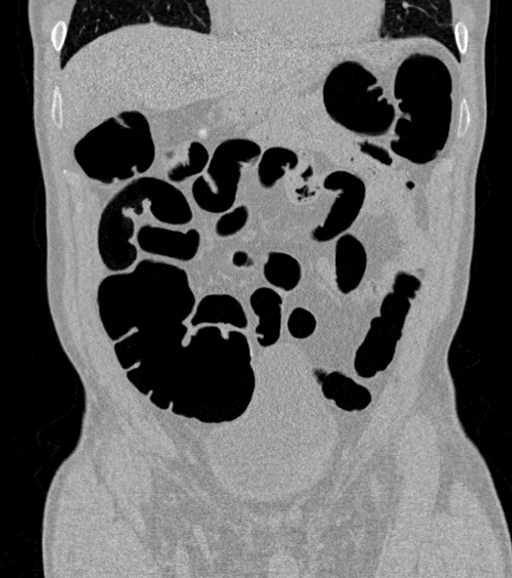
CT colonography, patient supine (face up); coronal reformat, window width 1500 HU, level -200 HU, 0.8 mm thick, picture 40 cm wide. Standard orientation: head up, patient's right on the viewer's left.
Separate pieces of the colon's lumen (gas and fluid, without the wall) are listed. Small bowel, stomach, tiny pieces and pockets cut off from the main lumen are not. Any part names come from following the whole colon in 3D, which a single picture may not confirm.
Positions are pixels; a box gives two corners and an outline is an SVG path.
Colon lumen: 7 pieces.
1. Right colic (hepatic) flexure, on the patient's right: x1=75 y1=112 x2=153 y2=181; 4.2 cm wide; filled with gas.
2. Stretch from the ascending colon to the cecum, on the patient's right: outline M144 260L175 266L186 276L194 301L180 322L186 328L180 340L183 347L206 327L217 328L225 340L233 331L245 338L253 388L247 405L236 417L204 421L173 411L171 400L162 408L151 400L152 388L145 394L129 379L128 372L138 368L141 360L123 367L115 344L139 329L134 325L112 338L100 315L98 292L106 278L131 274Z; 6.4 cm wide; filled with gas.
3. Sigmoid colon, on the patient's left: x1=288 y1=308 x2=315 y2=337; 2.0 cm wide; gas-filled, no fluid.
4. Sigmoid colon, on the patient's left: outline M334 372L364 387L369 394V402L360 409L353 408L348 410L338 406L334 399L328 398L324 393L322 387L323 381L320 380L319 375L323 373L327 376Z; 2.2 cm wide; filled with gas.
5. Descending colon, on the patient's left: x1=324 y1=61 x2=393 y2=133; 3.4 cm wide; gas-filled, no fluid.
6. Sigmoid-descending junction, on the patient's left: outline M402 274L415 278L419 284L413 290V296L406 297L409 305L391 359L383 369L376 370L372 375H360L355 367L357 350L364 342L372 320L382 315V303L394 292L396 279Z; 2.5 cm wide; no fluid.
7. Transverse colon near the left colic (splenic) flexure, on the patient's left: x1=391 y1=54 x2=450 y2=162; 4.2 cm wide; no fluid.